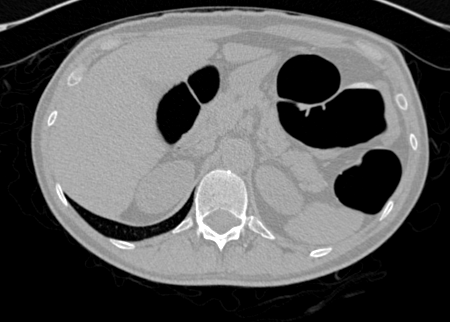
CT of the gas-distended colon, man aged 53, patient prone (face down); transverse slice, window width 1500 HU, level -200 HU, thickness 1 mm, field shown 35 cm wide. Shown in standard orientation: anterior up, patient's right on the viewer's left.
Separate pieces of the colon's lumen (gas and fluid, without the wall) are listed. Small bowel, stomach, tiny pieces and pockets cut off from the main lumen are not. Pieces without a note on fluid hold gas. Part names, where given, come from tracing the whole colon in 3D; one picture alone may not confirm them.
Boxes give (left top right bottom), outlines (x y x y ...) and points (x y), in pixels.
Level: about 14 cm above the top of the iliac crests. 5 separate pieces of colon lumen.
1. Transverse colon running into the right colic (hepatic) flexure, on the patient's right: (157 83 199 143); 3.0 cm wide.
2. Transverse colon near the right colic (hepatic) flexure, near the midline: (188 66 218 102); 2.1 cm wide.
3. Transverse colon, on the patient's left: (277 55 339 103); 3.7 cm wide.
4. Transverse colon, on the patient's left: outline (355 84 369 85 379 93 383 103 385 127 367 140 348 146 315 147 294 137 282 125 279 102 294 104 299 111 305 111 307 117 314 107 320 106 324 111 326 103); 4.2 cm wide; a little fluid, tagged bright, near 300 HU, up to 5 mm deep, fluid at (351 84 371 89).
5. Descending colon, on the patient's left: (335 150 400 213); 3.6 cm wide.